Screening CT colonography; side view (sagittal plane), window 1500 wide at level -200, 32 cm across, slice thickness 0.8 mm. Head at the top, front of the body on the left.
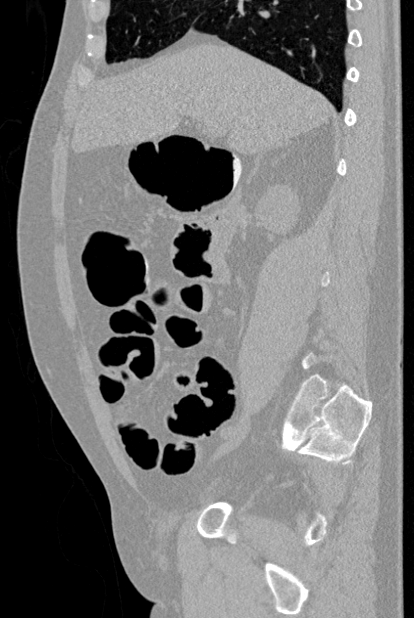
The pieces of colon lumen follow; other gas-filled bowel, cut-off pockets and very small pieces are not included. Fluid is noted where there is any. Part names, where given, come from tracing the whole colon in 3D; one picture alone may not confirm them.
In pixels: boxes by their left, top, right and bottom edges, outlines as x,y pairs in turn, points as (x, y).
The fluid lies against the back wall of the bowel, so the patient is supine (face up).
The plane lies 4 cm right of the midline. The open lumen of the colon shows in 4 places.
1. Transverse colon: (l=82, t=232, r=145, b=306); 4.2 cm wide; gas, with bright residue at its wall.
2. Transverse colon near the right colic (hepatic) flexure: (l=129, t=136, r=241, b=211); 4.7 cm wide; under 5% fluid, tagged bright, near 430 HU, up to 8 mm deep, fluid at (l=232, t=153, r=241, b=181).
3. Cecum: (l=154, t=293, r=165, b=303); 0.7 cm wide.
4. Sigmoid colon: outline (206,357,213,359,229,374,233,387,226,392,233,395,233,409,227,419,208,431,209,435,204,432,196,436,174,432,168,421,170,417,177,420,174,405,182,398,196,395,206,407,213,404,213,400,201,391,201,388,208,386,208,382,196,380,200,361); 2.6 cm wide.